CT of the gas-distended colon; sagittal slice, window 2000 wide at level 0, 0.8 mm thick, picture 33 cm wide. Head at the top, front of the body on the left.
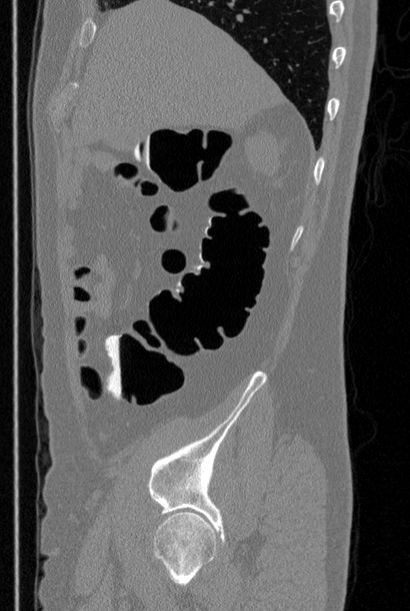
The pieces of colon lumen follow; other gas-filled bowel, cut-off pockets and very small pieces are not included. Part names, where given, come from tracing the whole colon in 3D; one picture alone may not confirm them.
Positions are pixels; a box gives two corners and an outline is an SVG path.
Position: prone (face down), as the fluid layers on the front side.
The plane lies 10 cm right of the midline. Colon lumen: 4 pieces.
1. Cecum: outline M123 334L137 340L146 350L162 354L179 368L183 376L181 385L142 404L137 402L134 393L129 395L128 400L124 392L115 393L109 389L108 382L114 367L105 342L111 335Z; 3.8 cm wide; fluid fills about 20%, contrast-tagged, about 860 HU, up to 15 mm deep, fluid at x1=105 y1=335 x2=123 y2=393.
2. Transverse colon near the right colic (hepatic) flexure: x1=134 y1=144 x2=141 y2=157; 0.6 cm wide; fluid-filled, almost no gas, tagged bright, near 780 HU.
3. Right colic (hepatic) flexure: x1=144 y1=130 x2=230 y2=190; 3.7 cm wide; fluid fills about 5%, contrast-tagged, about 580 HU, up to 6 mm deep, fluid at x1=144 y1=140 x2=150 y2=165.
4. Ascending colon: outline M224 191L245 201L239 216L252 212L261 220L256 225L267 229L259 291L255 303L243 307L249 313L235 335L217 325L218 347H204L194 336L198 349L179 353L157 331L150 302L168 291L180 303L185 289L176 291L178 283L187 274H201L193 266L211 265L199 254L203 240L213 238L212 219L227 216L209 203Z; 4.5 cm wide; a little fluid, tagged bright, near 380 HU, up to 7 mm deep, fluid at x1=193 y1=266 x2=208 y2=270 and x1=176 y1=283 x2=184 y2=291.